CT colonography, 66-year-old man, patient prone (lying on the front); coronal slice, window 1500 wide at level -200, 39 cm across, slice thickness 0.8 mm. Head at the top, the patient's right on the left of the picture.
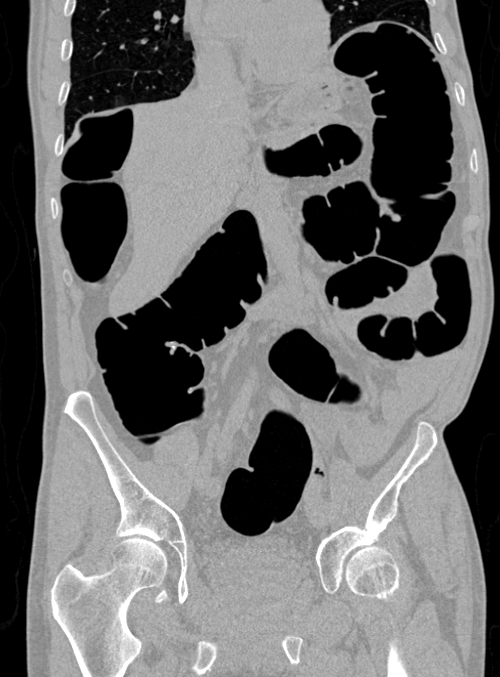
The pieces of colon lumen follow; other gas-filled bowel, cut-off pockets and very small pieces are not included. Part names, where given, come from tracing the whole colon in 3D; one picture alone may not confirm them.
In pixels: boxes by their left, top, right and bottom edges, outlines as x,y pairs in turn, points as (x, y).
6 separate pieces of colon lumen.
1. Colon, on the patient's right: (l=61, t=182, r=126, b=281); 5.0 cm wide; filled with gas.
2. Colon, on the patient's right: (l=62, t=109, r=132, b=180); 3.8 cm wide; no fluid.
3. Colon, on the patient's right: outline (239,210,254,218,265,260,264,280,259,271,255,278,260,295,252,302,239,300,243,319,225,325,217,342,206,345,202,337,198,350,176,340,163,343,170,355,181,347,200,359,202,377,186,392,202,390,202,410,163,430,133,434,105,383,97,329,111,318,127,330,118,318,135,315,156,298,171,309,161,294,212,236,225,233,225,220); 5.9 cm wide; filled with gas.
4. Colon, near the midline: outline (274,411,293,418,304,428,311,450,310,469,290,514,278,521,273,519,259,534,246,535,229,525,221,502,234,470,254,471,249,464,250,455,263,421); 4.6 cm wide; no fluid.
5. Colon, on the patient's left: outline (297,329,305,331,327,350,340,379,345,378,358,388,353,400,330,402,336,383,324,400,309,397,295,390,272,369,269,354,273,345,283,335); 4.0 cm wide; gas-filled, no fluid.
6. Colon, on the patient's left: outline (383,24,405,28,428,47,449,103,449,180,439,183,446,185,443,190,419,197,438,200,450,192,454,206,431,254,413,265,376,251,377,225,372,249,362,255,353,250,347,263,323,258,303,233,306,200,320,196,330,208,332,189,358,181,378,205,380,218,402,218,391,207,396,201,378,195,371,180,374,125,387,117,372,106,373,97,385,90,372,92,366,81,378,71,349,74,334,61,345,40,374,33); 5.8 cm wide; gas-filled, no fluid.